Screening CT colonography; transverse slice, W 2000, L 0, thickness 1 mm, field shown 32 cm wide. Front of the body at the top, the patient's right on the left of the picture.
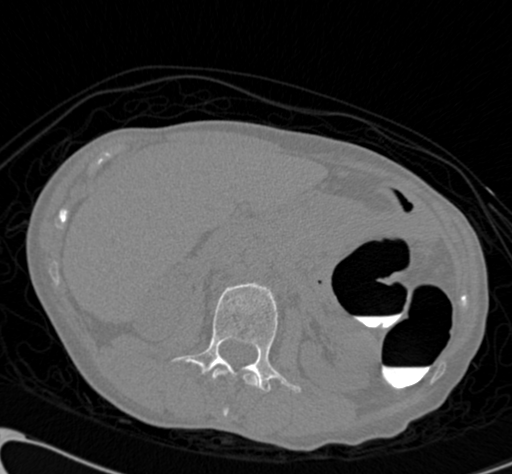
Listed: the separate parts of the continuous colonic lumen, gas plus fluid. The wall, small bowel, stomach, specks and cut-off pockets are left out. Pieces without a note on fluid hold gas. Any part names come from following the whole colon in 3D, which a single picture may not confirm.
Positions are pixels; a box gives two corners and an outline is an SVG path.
Position: supine, as the fluid layers on the posterior side.
Level: about 7 cm above the iliac crests. Colon lumen: 2 pieces.
1. Transverse colon near the left colic (splenic) flexure, on the patient's left: x1=332 y1=240 x2=408 y2=327; 2.8 cm wide; about 10% fluid, tagged (1130 HU), up to 10 mm deep, fluid at x1=351 y1=312 x2=400 y2=327.
2. Descending colon near the left colic (splenic) flexure, on the patient's left: x1=382 y1=286 x2=451 y2=387; 3.3 cm wide; about 20% fluid, tagged bright, near 1110 HU, up to 15 mm deep, fluid at x1=383 y1=364 x2=429 y2=387.
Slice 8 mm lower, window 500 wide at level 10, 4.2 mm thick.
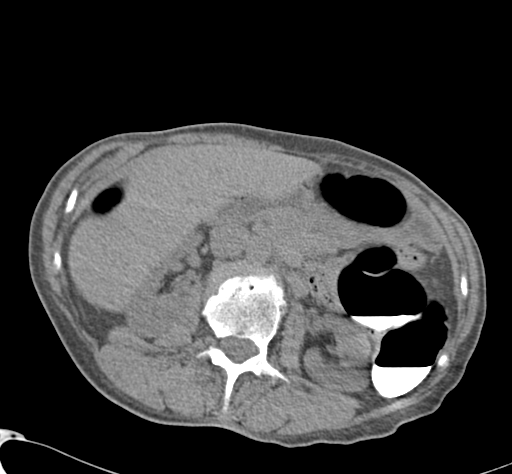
3 separate pieces of colon lumen.
1. Transverse colon, on the patient's left: x1=327 y1=178 x2=403 y2=223; 2.6 cm wide.
2. Transverse colon, on the patient's left: x1=339 y1=252 x2=422 y2=329; 3.1 cm wide; about 15% fluid, tagged bright, near 1010 HU, up to 11 mm deep, fluid at x1=350 y1=313 x2=411 y2=329.
3. Descending colon, on the patient's left: outline M432 309L441 312L438 320L444 327V337L427 373L407 391L394 396L383 395L375 385V366L384 338L390 332L425 321Z; 3.2 cm wide; fluid fills about 35%, contrast-tagged, about 1100 HU, up to 21 mm deep, fluid at x1=375 y1=363 x2=430 y2=396.
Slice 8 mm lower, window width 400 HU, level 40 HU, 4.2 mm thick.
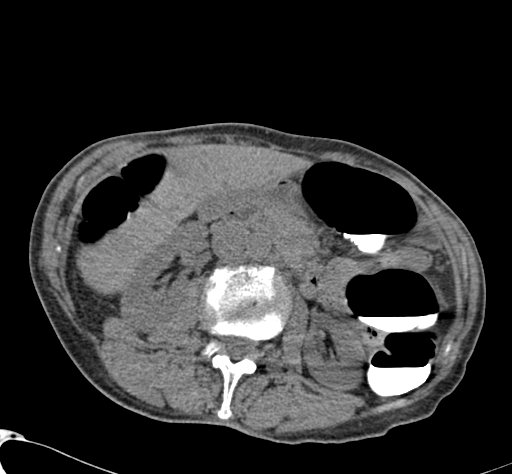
Colon lumen: 5 pieces.
1. Hepatic flexure, on the patient's right: x1=84 y1=178 x2=136 y2=225; 2.5 cm wide.
2. Hepatic flexure, on the patient's right: x1=124 y1=159 x2=159 y2=190; 1.7 cm wide.
3. Transverse colon, on the patient's left: x1=305 y1=164 x2=412 y2=249; 4.2 cm wide; 10% of it is fluid, tagged bright, near 1140 HU, up to 12 mm deep, fluid at x1=344 y1=231 x2=383 y2=249.
4. Transverse colon, on the patient's left: x1=349 y1=271 x2=435 y2=331; 3.8 cm wide; 25% of it is fluid, tagged (1030 HU), up to 13 mm deep, fluid at x1=358 y1=311 x2=435 y2=331.
5. Descending colon, on the patient's left: x1=372 y1=335 x2=432 y2=393; 2.3 cm wide; about 50% fluid, tagged bright, near 1060 HU, up to 19 mm deep, fluid at x1=372 y1=363 x2=428 y2=393.